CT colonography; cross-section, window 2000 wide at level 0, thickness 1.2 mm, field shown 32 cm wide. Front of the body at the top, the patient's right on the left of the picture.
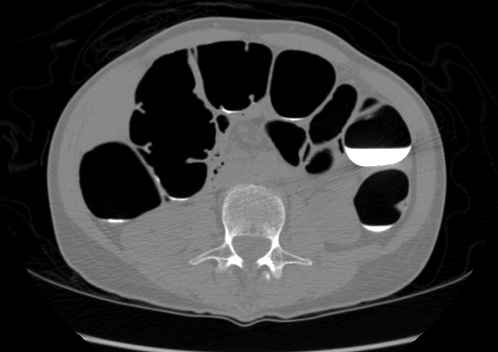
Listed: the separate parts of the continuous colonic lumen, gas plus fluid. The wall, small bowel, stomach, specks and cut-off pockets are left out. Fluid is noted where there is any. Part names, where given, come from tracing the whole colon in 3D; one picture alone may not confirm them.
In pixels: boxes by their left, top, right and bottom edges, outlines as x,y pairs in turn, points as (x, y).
Patient supine: fluid settles along the posterior wall.
The slice lies about 5 cm above the iliac crests. Colon lumen: 6 pieces.
| Part | Side | Place | Width | Content |
| --- | --- | --- | --- | --- |
| hepatic flexure running into the ascending colon | on the patient's right | (l=80, t=143, r=160, b=223) | 4.4 cm | under 5% fluid, contrast-tagged, about 500 HU, up to 4 mm deep, fluid at (l=102, t=218, r=127, b=223) |
| transverse colon running into the hepatic flexure | on the patient's right | outline (181,50,186,50,194,81,191,91,210,112,208,122,214,125,213,145,202,150,206,156,189,156,184,160,187,164,205,165,204,181,197,191,182,197,169,194,140,152,139,149,150,154,152,142,141,145,130,137,134,111,146,112,141,107,143,102,136,102,141,80,157,59) | 4.1 cm | gas-filled; some tagged residue lies along the wall |
| transverse colon | near the midline | (l=197, t=41, r=271, b=114) | 3.6 cm | under 5% fluid, tagged bright, near 460 HU, up to 6 mm deep, fluid at (l=221, t=106, r=236, b=114) |
| transverse colon | on the patient's left | (l=270, t=50, r=334, b=116) | 3.8 cm | gas-filled; some tagged residue lies along the wall |
| transverse colon | on the patient's left | (l=345, t=106, r=410, b=166) | 3.2 cm | about 35% fluid, tagged (1850 HU), up to 14 mm deep, fluid at (l=345, t=145, r=409, b=166) |
| descending colon | on the patient's left | (l=354, t=171, r=407, b=231) | 2.5 cm | fluid fills about 5%, contrast-tagged, about 1180 HU, up to 6 mm deep, fluid at (l=364, t=223, r=391, b=231) |